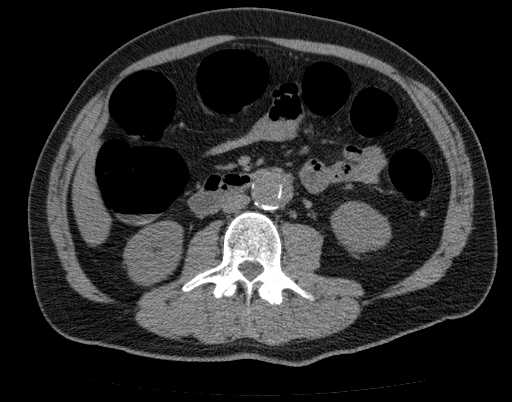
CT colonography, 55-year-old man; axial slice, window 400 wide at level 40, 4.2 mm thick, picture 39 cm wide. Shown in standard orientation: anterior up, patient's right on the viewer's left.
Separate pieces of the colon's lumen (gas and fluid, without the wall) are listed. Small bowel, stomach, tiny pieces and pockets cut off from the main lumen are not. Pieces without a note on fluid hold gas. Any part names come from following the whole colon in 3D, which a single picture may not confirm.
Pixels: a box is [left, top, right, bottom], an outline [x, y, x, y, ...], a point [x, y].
Position: supine, as the fluid layers on the posterior side.
The slice lies about 5 cm above the top of the iliac crests. Colon lumen: 7 pieces.
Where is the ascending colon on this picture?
On the patient's right, outline [115, 142, 121, 143, 125, 146, 126, 150, 124, 155, 112, 166, 98, 173, 99, 159, 104, 147, 110, 143], 1.5 cm wide; on the patient's right, [99, 148, 185, 223], 3.6 cm wide, fluid fills about 10%, not tagged, about -10 HU, up to 9 mm deep, fluid at [119, 212, 157, 223].
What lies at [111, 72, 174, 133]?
Transverse colon, 4.2 cm wide.
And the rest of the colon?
Transverse colon, near the midline, [198, 51, 265, 111], 4.2 cm wide.
Transverse colon, on the patient's left, [303, 63, 349, 113], 3.3 cm wide.
Transverse colon, on the patient's left, [352, 89, 395, 135], 3.2 cm wide.
Descending colon, on the patient's left, [391, 151, 430, 187], 2.6 cm wide.
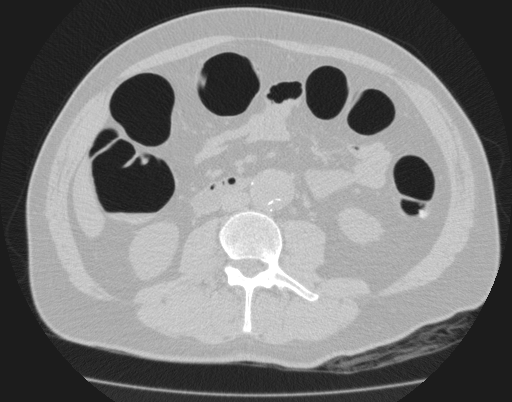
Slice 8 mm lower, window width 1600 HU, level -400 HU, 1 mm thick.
The open lumen of the colon shows in 8 places.
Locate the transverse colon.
On the patient's right, [110, 74, 173, 145], 4.3 cm wide; near the midline, [199, 53, 258, 115], 3.7 cm wide; on the patient's left, [306, 66, 346, 118], 3.0 cm wide; on the patient's left, [348, 89, 394, 134], 2.9 cm wide.
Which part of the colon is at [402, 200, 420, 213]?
Descending colon, 0.9 cm wide.
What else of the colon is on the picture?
Ascending colon, on the patient's right, outline [105, 130, 112, 130, 116, 136, 92, 154, 90, 154, 90, 151, 94, 146, 96, 139, 100, 133], 0.9 cm wide.
Ascending colon, on the patient's right, [93, 140, 173, 222], 4.2 cm wide, fluid fills about 10%, untagged (0 HU), up to 9 mm deep, fluid at [108, 211, 152, 222].
Descending colon, on the patient's left, [394, 156, 433, 199], 2.7 cm wide.
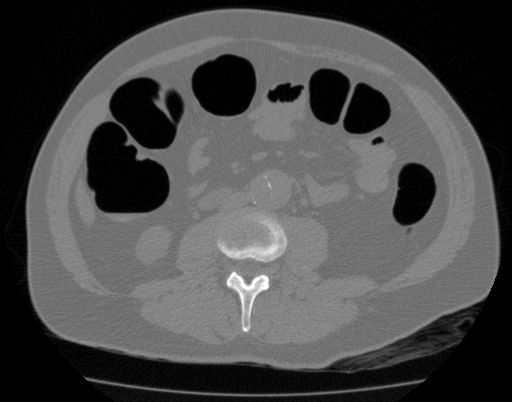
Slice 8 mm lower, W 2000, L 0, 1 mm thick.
The open lumen of the colon shows in 7 places.
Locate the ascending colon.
On the patient's right, [87, 122, 168, 221], 4.5 cm wide, about 5% fluid, not tagged, about 0 HU, up to 8 mm deep, fluid at [107, 212, 142, 221].
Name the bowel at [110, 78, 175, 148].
Transverse colon, 3.1 cm wide.
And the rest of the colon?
Transverse colon, on the patient's right, [167, 93, 181, 122], 1.1 cm wide.
Transverse colon, near the midline, [193, 55, 255, 115], 4.2 cm wide.
Transverse colon, on the patient's left, [310, 69, 348, 123], 2.8 cm wide.
Transverse colon, on the patient's left, [344, 84, 389, 132], 2.9 cm wide.
Descending colon, on the patient's left, [394, 164, 434, 223], 2.6 cm wide.